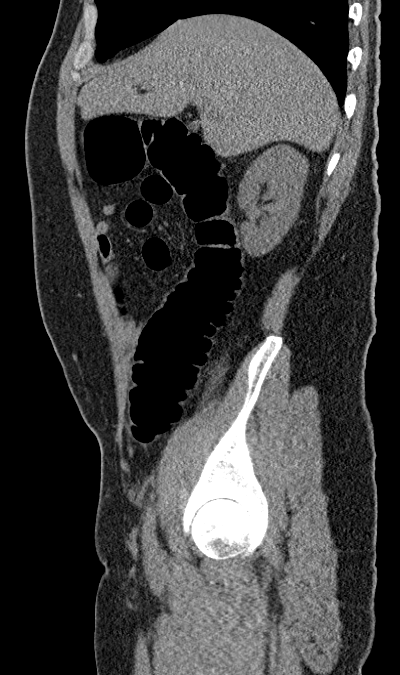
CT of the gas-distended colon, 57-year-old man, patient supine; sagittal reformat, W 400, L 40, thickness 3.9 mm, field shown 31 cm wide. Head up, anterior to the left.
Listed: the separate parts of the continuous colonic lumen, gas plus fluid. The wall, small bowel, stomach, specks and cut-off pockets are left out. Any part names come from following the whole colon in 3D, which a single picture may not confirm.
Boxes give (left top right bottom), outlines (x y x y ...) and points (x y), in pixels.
The plane lies 9 cm right of the midline. Colon lumen: 4 pieces.
1. Colonic loop: (86 118 143 182); 4.2 cm wide; gas only.
2. Colonic loop: outline (202 249 237 250 238 286 230 289 232 298 224 300 230 304 228 310 218 310 222 322 210 320 207 325 213 332 201 335 209 346 199 351 204 356 203 363 189 364 196 371 190 386 181 389 183 396 174 403 179 413 166 423 165 429 150 431 151 437 143 440 134 432 134 428 143 428 132 418 130 394 141 387 133 378 134 367 148 366 136 355 139 340 169 297 190 281 189 273 197 266 196 254); 4.5 cm wide; gas-filled, no fluid.
3. Colonic loop: outline (172 119 183 125 186 137 197 136 198 144 211 152 217 165 214 175 222 179 225 188 224 207 220 212 194 219 185 206 185 199 192 192 179 193 163 169 152 163 149 150 156 141 156 129 153 126 150 129 146 141 143 124 158 122 164 127); 3.7 cm wide; filled with gas.
4. Colonic loop: (196 221 233 243); 1.7 cm wide; filled with gas.